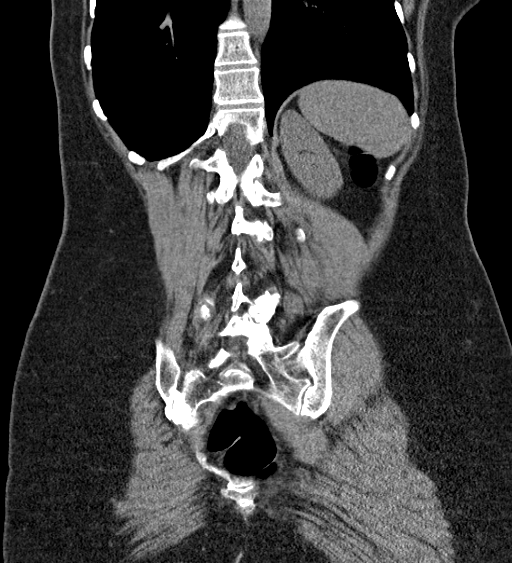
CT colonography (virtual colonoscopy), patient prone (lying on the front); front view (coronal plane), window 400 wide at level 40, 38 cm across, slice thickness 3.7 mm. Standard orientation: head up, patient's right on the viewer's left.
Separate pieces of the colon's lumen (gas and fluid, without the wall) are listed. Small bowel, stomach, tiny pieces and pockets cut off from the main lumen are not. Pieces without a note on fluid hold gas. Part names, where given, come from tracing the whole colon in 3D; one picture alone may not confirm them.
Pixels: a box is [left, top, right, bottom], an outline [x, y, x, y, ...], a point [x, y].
3 separate pieces of colon lumen.
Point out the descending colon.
On the patient's left, [352, 155, 369, 166], 0.8 cm wide; on the patient's left, [354, 166, 372, 182], 1.0 cm wide.
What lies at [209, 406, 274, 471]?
Rectosigmoid region, 2.6 cm wide.